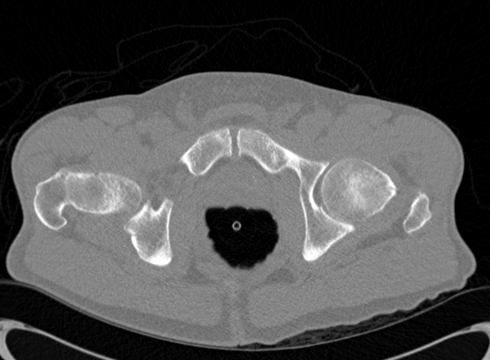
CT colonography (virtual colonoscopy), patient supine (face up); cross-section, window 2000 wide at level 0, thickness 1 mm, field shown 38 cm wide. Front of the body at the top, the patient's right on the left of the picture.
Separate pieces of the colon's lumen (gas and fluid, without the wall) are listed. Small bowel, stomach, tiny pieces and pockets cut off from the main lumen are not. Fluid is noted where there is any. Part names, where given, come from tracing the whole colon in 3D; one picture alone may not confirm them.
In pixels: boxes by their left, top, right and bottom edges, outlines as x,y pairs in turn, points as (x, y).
Level: about 16 cm below the iliac crests. One piece of colon lumen.
1. Rectum, near the midline: (l=206, t=208, r=277, b=266); 4.2 cm wide.